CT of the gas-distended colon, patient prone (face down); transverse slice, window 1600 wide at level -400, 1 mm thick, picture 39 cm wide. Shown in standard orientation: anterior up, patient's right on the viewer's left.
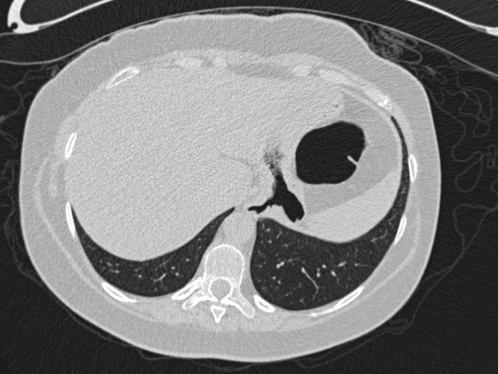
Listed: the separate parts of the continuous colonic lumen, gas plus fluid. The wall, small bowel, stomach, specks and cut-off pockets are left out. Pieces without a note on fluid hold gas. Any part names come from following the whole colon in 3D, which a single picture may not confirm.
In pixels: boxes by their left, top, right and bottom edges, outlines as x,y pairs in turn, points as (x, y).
Level: about 20 cm above the iliac crests. The open lumen of the colon shows in one place.
1. Splenic flexure, on the patient's left: (l=296, t=122, r=363, b=183); 4.0 cm wide.